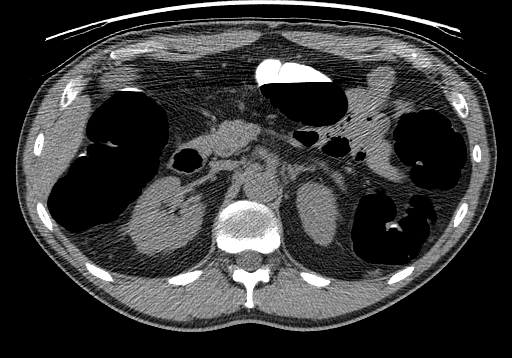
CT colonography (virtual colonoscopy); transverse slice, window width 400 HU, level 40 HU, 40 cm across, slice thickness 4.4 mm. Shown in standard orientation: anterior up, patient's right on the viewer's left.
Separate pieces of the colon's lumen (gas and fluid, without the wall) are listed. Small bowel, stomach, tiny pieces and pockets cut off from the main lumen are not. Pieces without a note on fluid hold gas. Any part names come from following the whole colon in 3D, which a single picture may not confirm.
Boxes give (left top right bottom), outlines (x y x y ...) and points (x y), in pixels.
Position: prone, as the fluid layers on the anterior side.
The slice lies about 13 cm above the iliac crests. Colon lumen: 4 pieces.
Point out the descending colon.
On the patient's left, (353 195 429 263), 2.6 cm wide.
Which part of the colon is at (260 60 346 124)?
Transverse colon, 4.1 cm wide, about 35% fluid, contrast-tagged, about 690 HU, up to 21 mm deep, fluid at (260 60 331 86).
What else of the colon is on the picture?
Transverse colon running into the right colic (hepatic) flexure, on the patient's right, outline (129 87 152 100 152 107 159 108 164 115 163 146 139 149 153 153 146 156 156 161 154 170 139 193 113 214 115 217 79 229 66 227 49 207 54 187 64 178 73 179 72 166 82 157 89 159 92 146 115 150 122 147 110 134 104 140 95 140 88 127 100 108), 4.7 cm wide, a little fluid, tagged (350 HU), up to 5 mm deep, fluid at (123 87 138 93).
Splenic flexure running into the transverse colon, on the patient's left, (395 111 465 187), 3.4 cm wide.